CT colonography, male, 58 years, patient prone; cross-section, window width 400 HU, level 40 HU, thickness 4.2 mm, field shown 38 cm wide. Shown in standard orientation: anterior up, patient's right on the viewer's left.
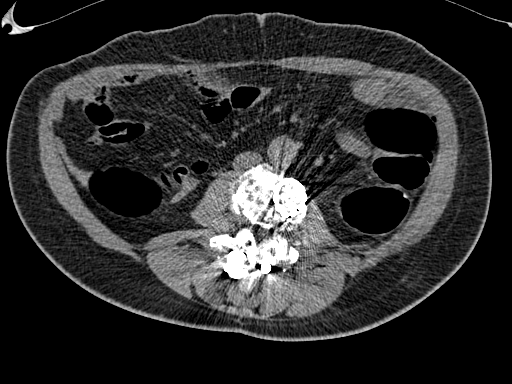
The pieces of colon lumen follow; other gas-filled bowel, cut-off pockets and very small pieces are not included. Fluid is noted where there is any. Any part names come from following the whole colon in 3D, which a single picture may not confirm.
Pixels: a box is [left, top, right, bottom], an outline [x, y, x, y, ...], a point [x, y].
The slice lies about 3 cm above the top of the iliac crests. The open lumen of the colon shows in 3 places.
1. Cecum, on the patient's right: [93, 170, 157, 214]; 2.9 cm wide.
2. Descending colon, on the patient's left: [343, 189, 406, 232]; 3.2 cm wide.
3. Transverse colon, on the patient's left: [370, 111, 434, 150]; 2.9 cm wide.